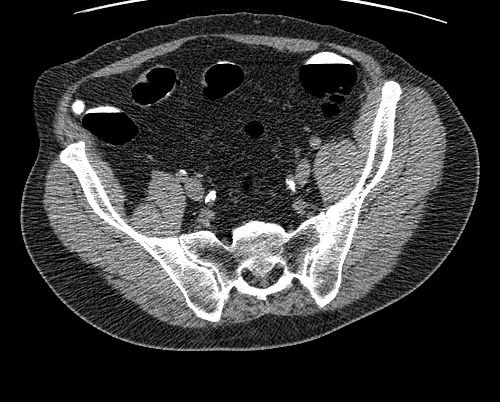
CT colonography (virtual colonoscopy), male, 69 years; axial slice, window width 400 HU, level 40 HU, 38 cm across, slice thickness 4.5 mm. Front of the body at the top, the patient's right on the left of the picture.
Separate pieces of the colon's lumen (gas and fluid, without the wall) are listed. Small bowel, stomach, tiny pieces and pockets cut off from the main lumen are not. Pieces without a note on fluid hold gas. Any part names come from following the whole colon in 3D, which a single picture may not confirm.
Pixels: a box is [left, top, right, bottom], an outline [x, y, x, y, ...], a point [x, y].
The fluid lies against the anterior wall of the bowel, so the patient is prone (lying on the front).
Level: about 8 cm below the iliac crests. The open lumen of the colon shows in 5 places.
1. Cecum, on the patient's right: [84, 108, 134, 141]; 2.3 cm wide; 15% of it is fluid, contrast-tagged, about 870 HU, up to 5 mm deep, fluid at [86, 108, 117, 114].
2. Sigmoid colon, on the patient's right: outline [139, 84, 161, 95, 157, 99, 154, 99, 146, 103, 140, 102, 134, 98, 135, 95, 133, 91, 133, 89]; 1.2 cm wide.
3. Sigmoid colon, on the patient's right: outline [155, 69, 168, 69, 173, 73, 175, 80, 170, 85, 167, 91, 163, 91, 148, 76]; 1.5 cm wide.
4. Sigmoid colon, near the midline: [208, 64, 242, 96]; 2.0 cm wide.
5. Sigmoid colon, on the patient's left: [303, 52, 353, 92]; 2.6 cm wide; 25% of it is fluid, tagged bright, near 1120 HU, up to 11 mm deep, fluid at [308, 52, 350, 65].
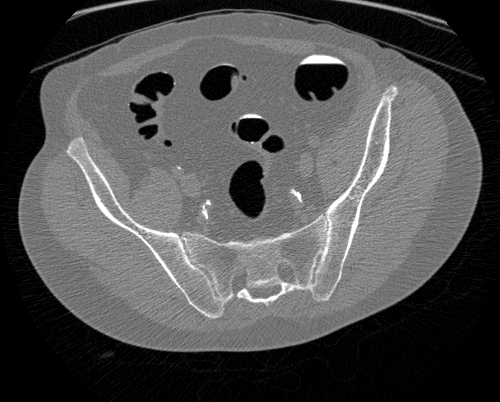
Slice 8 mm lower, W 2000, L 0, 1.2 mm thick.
8 separate pieces of colon lumen.
1. Sigmoid colon, on the patient's right: outline [130, 103, 143, 106, 149, 105, 155, 114, 154, 116, 139, 122, 136, 118, 137, 113, 131, 109]; 1.0 cm wide.
2. Sigmoid colon, on the patient's right: [135, 73, 172, 99]; 1.4 cm wide.
3. Sigmoid colon, on the patient's right: [139, 125, 156, 138]; 0.8 cm wide.
4. Sigmoid colon, near the midline: [200, 66, 236, 99]; 2.1 cm wide.
5. Upper rectum or lowest sigmoid colon, near the midline: [229, 161, 264, 216]; 2.4 cm wide.
6. Sigmoid colon, near the midline: [238, 114, 268, 141]; 2.0 cm wide; about 15% fluid, tagged bright, near 1090 HU, up to 4 mm deep, fluid at [241, 114, 261, 118].
7. Sigmoid colon, on the patient's left: [263, 136, 282, 151]; 1.2 cm wide.
8. Sigmoid colon, on the patient's left: [295, 55, 347, 99]; 2.9 cm wide; fluid fills about 20%, contrast-tagged, about 1120 HU, up to 8 mm deep, fluid at [300, 55, 343, 65].
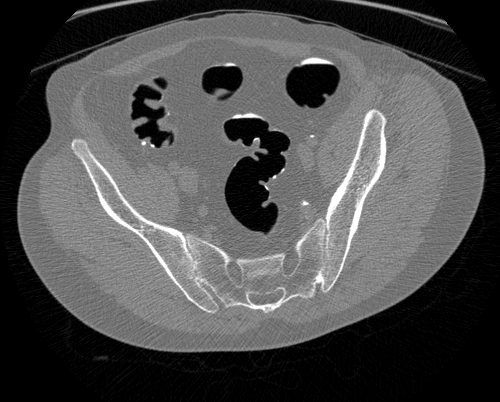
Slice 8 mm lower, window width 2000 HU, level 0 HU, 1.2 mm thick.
4 separate pieces of colon lumen.
1. Sigmoid colon, on the patient's right: outline [139, 86, 146, 86, 160, 94, 158, 99, 145, 97, 142, 102, 152, 110, 163, 109, 162, 116, 155, 120, 156, 127, 160, 132, 171, 134, 162, 140, 159, 146, 156, 146, 151, 141, 152, 138, 149, 135, 140, 138, 139, 134, 135, 131, 137, 127, 147, 123, 151, 119, 145, 115, 135, 118, 132, 117, 132, 105, 136, 99, 133, 94]; 1.1 cm wide; gas-filled; some tagged residue lies along the wall.
2. Sigmoid colon, near the midline: [203, 67, 241, 92]; 1.8 cm wide; gas, with bright residue at its wall.
3. Sigmoid colon near the rectum, near the midline: outline [247, 113, 262, 117, 268, 132, 282, 133, 289, 141, 287, 148, 279, 152, 284, 159, 283, 166, 266, 181, 257, 181, 268, 192, 260, 206, 265, 208, 272, 203, 276, 207, 276, 217, 267, 231, 244, 225, 232, 213, 225, 195, 227, 180, 237, 163, 244, 157, 258, 161, 255, 153, 267, 155, 269, 151, 260, 147, 259, 136, 254, 136, 249, 145, 240, 137, 235, 140, 228, 137, 225, 123, 234, 115]; 2.8 cm wide; a little fluid, contrast-tagged, about 1020 HU, up to 5 mm deep, fluid at [232, 113, 261, 118].
4. Sigmoid colon, on the patient's left: [286, 57, 338, 107]; 2.9 cm wide; 10% of it is fluid, contrast-tagged, about 1050 HU, up to 8 mm deep, fluid at [296, 57, 332, 67].